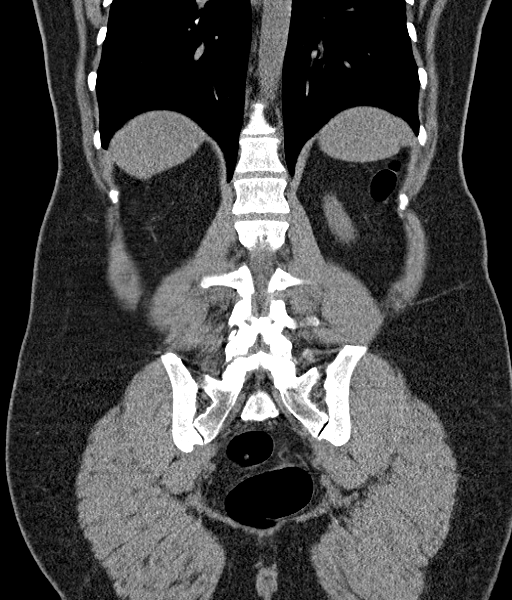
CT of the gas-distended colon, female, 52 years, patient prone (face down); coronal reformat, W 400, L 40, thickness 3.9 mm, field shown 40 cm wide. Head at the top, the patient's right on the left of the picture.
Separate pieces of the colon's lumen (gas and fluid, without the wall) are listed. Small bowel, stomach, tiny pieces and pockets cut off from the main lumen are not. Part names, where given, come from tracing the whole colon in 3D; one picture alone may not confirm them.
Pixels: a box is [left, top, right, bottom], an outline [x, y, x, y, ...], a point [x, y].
The open lumen of the colon shows in 3 places.
| Part | Side | Place | Width | Content |
| --- | --- | --- | --- | --- |
| rectum near the sigmoid colon | near the midline | [226, 469, 311, 525] | 3.5 cm | filled with gas |
| sigmoid colon | near the midline | [229, 432, 271, 462] | 1.9 cm | gas only |
| splenic flexure | on the patient's left | [373, 171, 394, 198] | 1.5 cm | gas-filled, no fluid |